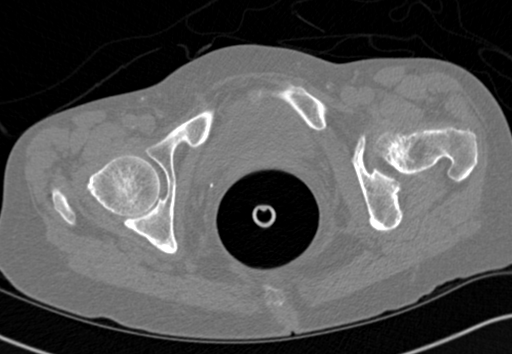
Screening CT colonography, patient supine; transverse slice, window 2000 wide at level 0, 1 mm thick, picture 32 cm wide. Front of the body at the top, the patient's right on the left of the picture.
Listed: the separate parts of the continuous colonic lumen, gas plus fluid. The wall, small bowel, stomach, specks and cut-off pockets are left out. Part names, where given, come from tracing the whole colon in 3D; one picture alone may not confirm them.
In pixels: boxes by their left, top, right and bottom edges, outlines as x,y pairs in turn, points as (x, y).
The slice lies about 16 cm below the iliac crests. One piece of colon lumen.
Rectum, near the midline, at (l=217, t=171, r=318, b=267) (less an island that is not lumen, at outline (258,203,270,204,277,213,276,220,269,228,262,229,252,221,251,211,253,207)): 2.6 cm wide, gas, with bright residue at its wall.